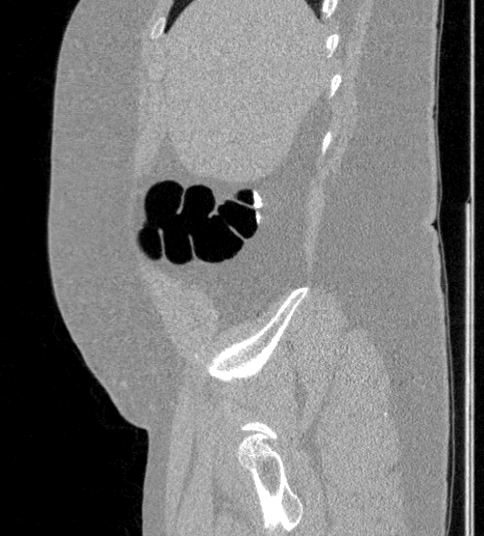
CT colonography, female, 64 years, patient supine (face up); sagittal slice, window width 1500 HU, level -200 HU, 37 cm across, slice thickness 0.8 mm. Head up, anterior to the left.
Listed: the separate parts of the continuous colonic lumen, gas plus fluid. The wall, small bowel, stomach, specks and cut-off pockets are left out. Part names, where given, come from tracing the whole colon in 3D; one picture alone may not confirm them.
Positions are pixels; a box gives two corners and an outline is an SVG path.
The plane lies 11 cm right of the midline. Colon lumen: 2 pieces.
1. Colon: outline M164 181H173L182 189L176 215L182 212L187 190L202 186L210 190L214 201L206 216L209 219L218 216L220 205L230 201L257 211L258 223L247 237L228 223L226 226L242 243L232 256L218 261L199 257L193 236L188 233L191 256L180 263L167 256L164 231L159 226L156 231L160 255L152 257L142 247L140 233L148 223L146 197Z; 3.0 cm wide; a little fluid, tagged bright, near 620 HU, up to 4 mm deep, fluid at x1=255 y1=211 x2=259 y2=223.
2. Colon: x1=238 y1=191 x2=261 y2=206; 0.9 cm wide; 40% of it is fluid, tagged bright, near 1040 HU, up to 8 mm deep, fluid at x1=251 y1=193 x2=261 y2=206.